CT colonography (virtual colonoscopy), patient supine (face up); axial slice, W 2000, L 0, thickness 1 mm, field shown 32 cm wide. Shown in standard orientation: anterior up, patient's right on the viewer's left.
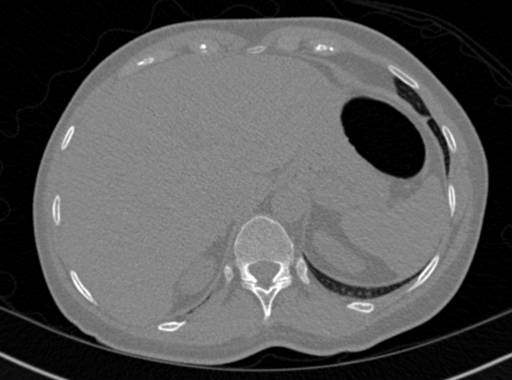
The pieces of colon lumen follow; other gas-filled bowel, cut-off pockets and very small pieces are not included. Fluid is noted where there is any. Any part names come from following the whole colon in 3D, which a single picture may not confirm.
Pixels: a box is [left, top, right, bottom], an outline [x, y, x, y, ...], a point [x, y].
Height: about 17 cm above the top of the iliac crests. One piece of colon lumen.
| Part | Side | Place | Width |
| --- | --- | --- | --- |
| splenic flexure | on the patient's left | [342, 98, 424, 177] | 3.6 cm |